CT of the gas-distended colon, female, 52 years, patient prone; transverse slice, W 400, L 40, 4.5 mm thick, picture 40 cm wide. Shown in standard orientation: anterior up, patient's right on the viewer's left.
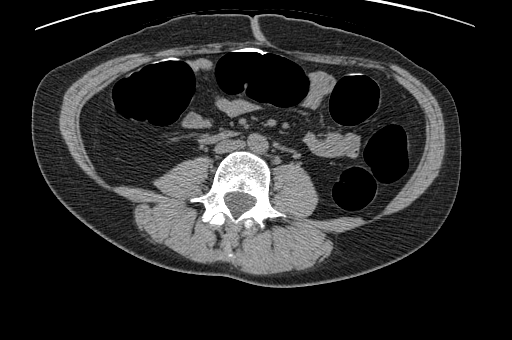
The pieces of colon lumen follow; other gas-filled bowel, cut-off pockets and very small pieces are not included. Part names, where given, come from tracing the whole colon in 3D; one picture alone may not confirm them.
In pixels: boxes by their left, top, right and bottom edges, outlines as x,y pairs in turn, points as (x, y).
The slice lies about 2 cm above the top of the iliac crests. Colon lumen: 5 pieces.
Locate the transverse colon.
Near the midline, (l=217, t=48, r=306, b=106), 3.6 cm wide, a little fluid, contrast-tagged, about 930 HU, up to 6 mm deep, fluid at (l=239, t=48, r=266, b=55); on the patient's left, (l=330, t=76, r=377, b=124), 3.3 cm wide, gas only; on the patient's left, (l=365, t=126, r=406, b=181), 3.0 cm wide, filled with gas.
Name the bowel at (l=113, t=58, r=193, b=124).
Ascending colon near the cecum, 4.1 cm wide, gas-filled, no fluid.
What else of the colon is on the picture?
Descending colon, on the patient's left, (l=334, t=169, r=374, b=208), 2.2 cm wide, no fluid.